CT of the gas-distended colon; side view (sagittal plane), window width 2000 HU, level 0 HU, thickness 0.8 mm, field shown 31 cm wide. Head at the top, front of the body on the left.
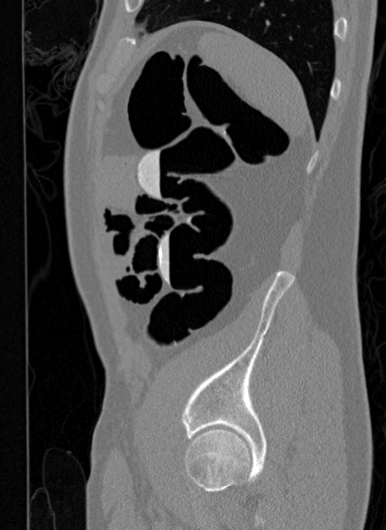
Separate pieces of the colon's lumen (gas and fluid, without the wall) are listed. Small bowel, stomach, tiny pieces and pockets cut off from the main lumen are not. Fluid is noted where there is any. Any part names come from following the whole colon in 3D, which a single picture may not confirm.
Pixels: a box is [left, top, right, bottom], an outline [x, y, x, y, ...], a point [x, y].
Patient prone (lying on the front): fluid settles along the front wall.
The plane lies 11 cm left of the midline. The open lumen of the colon shows in 3 places.
| Part | Place | Width | Content |
| --- | --- | --- | --- |
| left colic (splenic) flexure running into the transverse colon | [128, 52, 190, 148] | 4.3 cm | gas |
| descending colon near the sigmoid colon | outline [201, 127, 226, 143, 233, 160, 212, 173, 167, 171, 165, 175, 179, 178, 178, 185, 187, 180, 203, 184, 228, 210, 231, 224, 224, 242, 208, 254, 198, 252, 191, 257, 224, 265, 231, 276, 230, 295, 203, 325, 188, 327, 189, 333, 180, 339, 160, 342, 148, 330, 154, 307, 171, 292, 183, 297, 201, 292, 204, 286, 200, 283, 175, 288, 159, 267, 158, 247, 181, 224, 199, 233, 201, 230, 187, 219, 206, 212, 185, 212, 183, 204, 189, 196, 177, 199, 146, 192, 138, 183, 137, 164, 146, 154, 171, 148] | 3.4 cm | fluid fills about 10%, contrast-tagged, about 500 HU, up to 21 mm deep, fluid at [137, 151, 162, 197] and [158, 237, 169, 279] |
| descending colon near the left colic (splenic) flexure | outline [194, 56, 200, 59, 199, 66, 214, 70, 241, 101, 286, 134, 288, 143, 281, 153, 267, 153, 257, 163, 241, 158, 226, 130, 230, 123, 210, 122, 189, 92, 187, 69] | 3.5 cm | gas |